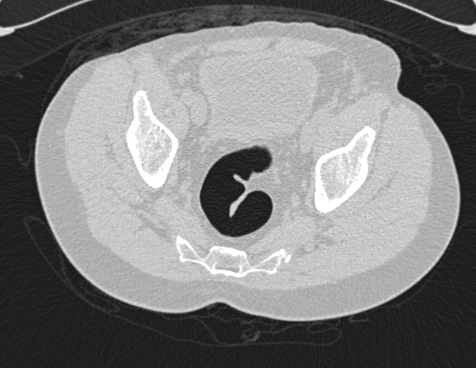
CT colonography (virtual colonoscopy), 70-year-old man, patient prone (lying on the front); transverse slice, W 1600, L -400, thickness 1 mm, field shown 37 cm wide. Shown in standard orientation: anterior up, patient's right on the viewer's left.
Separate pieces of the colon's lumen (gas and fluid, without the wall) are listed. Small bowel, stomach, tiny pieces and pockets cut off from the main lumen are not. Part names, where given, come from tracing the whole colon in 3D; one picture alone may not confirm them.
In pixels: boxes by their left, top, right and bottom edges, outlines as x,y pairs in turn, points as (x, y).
Height: about 10 cm below the top of the iliac crests. The open lumen of the colon shows in one place.
1. Colonic loop, near the midline: outline (256,147,265,150,270,161,261,171,252,170,247,179,232,174,244,190,229,204,228,216,231,218,247,195,255,191,263,192,270,199,269,216,252,231,234,236,224,234,211,223,202,207,203,184,210,169,224,156); 2.7 cm wide; filled with gas.